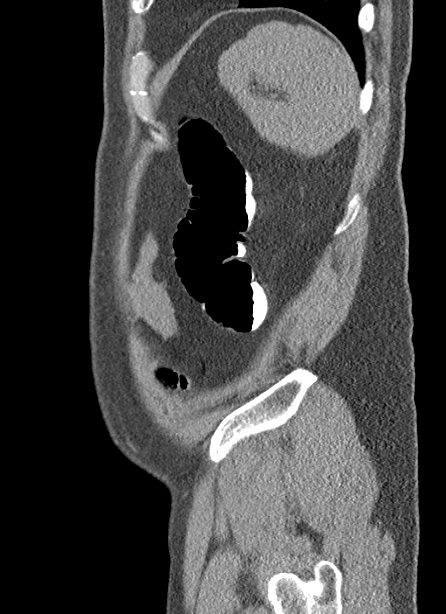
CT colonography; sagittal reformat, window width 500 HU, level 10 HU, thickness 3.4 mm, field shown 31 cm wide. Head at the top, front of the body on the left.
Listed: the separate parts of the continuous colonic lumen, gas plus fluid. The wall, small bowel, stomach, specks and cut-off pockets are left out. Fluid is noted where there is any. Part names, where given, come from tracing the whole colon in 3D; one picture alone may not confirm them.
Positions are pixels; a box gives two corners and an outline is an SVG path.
Position: supine, as the fluid layers on the posterior side.
The plane lies 13 cm left of the midline. Colon lumen: one piece.
Descending colon at outline M191 121H200L218 135L241 168L239 172H246L251 182L254 209L249 227L236 231L241 237L234 240L236 251L217 264L238 261L253 272V281L265 299L264 317L255 328L242 331L214 318L207 302L188 290L183 280L186 278L177 267L175 236L184 219L190 225L193 223L188 214L198 209L191 206L192 200L202 197L193 193L195 184L187 179L180 147L182 127Z: 3.6 cm wide, about 10% fluid, contrast-tagged, about 1050 HU, up to 12 mm deep, fluid at x1=242 y1=172 x2=254 y2=229 and x1=248 y1=272 x2=265 y2=327.